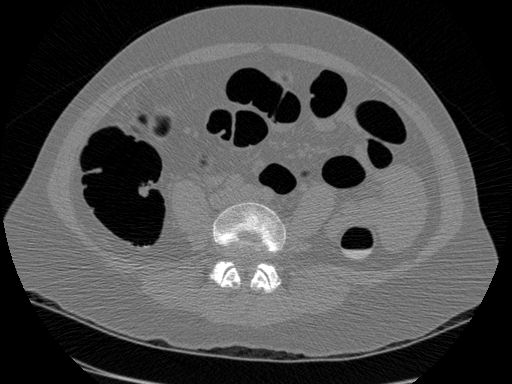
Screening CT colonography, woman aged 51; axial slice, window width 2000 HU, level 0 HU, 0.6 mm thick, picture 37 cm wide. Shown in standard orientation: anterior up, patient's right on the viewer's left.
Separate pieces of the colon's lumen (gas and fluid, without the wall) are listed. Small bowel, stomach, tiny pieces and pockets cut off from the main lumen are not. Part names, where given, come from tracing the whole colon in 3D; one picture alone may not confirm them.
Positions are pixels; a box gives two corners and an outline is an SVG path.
Position: supine (face up), as the fluid layers on the back side.
The slice lies at the top of the iliac crests. 4 separate pieces of colon lumen.
1. Ascending colon, on the patient's right: x1=81 y1=127 x2=164 y2=245; 3.5 cm wide; filled with gas.
2. Descending colon, on the patient's left: x1=341 y1=228 x2=372 y2=258; 2.1 cm wide; about 30% fluid, tagged (350 HU), up to 9 mm deep, fluid at x1=343 y1=247 x2=370 y2=258.
3. Transverse colon, on the patient's left: x1=356 y1=101 x2=405 y2=143; 2.3 cm wide; filled with gas.
4. Transverse colon, on the patient's left: x1=368 y1=139 x2=391 y2=167; 1.5 cm wide; gas-filled, no fluid.
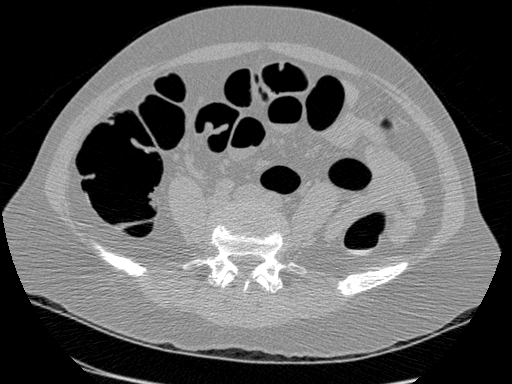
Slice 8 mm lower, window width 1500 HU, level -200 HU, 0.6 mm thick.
5 separate pieces of colon lumen.
1. Ascending colon, on the patient's right: x1=76 y1=111 x2=162 y2=223; 4.2 cm wide; filled with gas.
2. Ascending colon near the right colic (hepatic) flexure, on the patient's right: x1=125 y1=223 x2=151 y2=236; 0.8 cm wide; gas-filled, no fluid.
3. Cecum near the ascending colon, on the patient's right: x1=139 y1=95 x2=184 y2=149; 2.6 cm wide; gas-filled, no fluid.
4. Cecum, on the patient's right: x1=155 y1=74 x2=184 y2=101; 1.6 cm wide; no fluid.
5. Descending colon near the sigmoid colon, on the patient's left: x1=345 y1=213 x2=383 y2=254; 2.0 cm wide; 10% of it is fluid, tagged (280 HU), up to 5 mm deep, fluid at x1=348 y1=248 x2=368 y2=254.
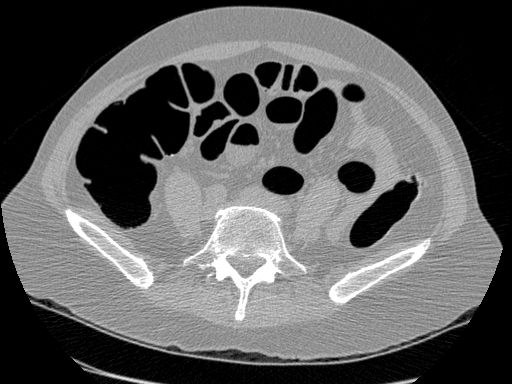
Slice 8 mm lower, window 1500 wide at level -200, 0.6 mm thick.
The open lumen of the colon shows in 3 places.
1. Stretch from the ascending colon to the cecum, on the patient's right: outline M169 66L176 69L187 106L169 100L167 103L188 113L187 134L178 150L169 154L150 135L161 158L139 154L144 164L154 167L156 175L147 196L149 214L140 224L125 227L103 212L102 204L84 185L92 180L79 171L76 155L90 128L103 134L108 132L95 122L106 108L121 101L124 105L131 95L146 87L149 77Z; 4.3 cm wide; gas-filled, no fluid.
2. Cecum, on the patient's right: x1=182 y1=63 x2=213 y2=102; 1.9 cm wide; gas-filled, no fluid.
3. Junction of the sigmoid and descending colon, on the patient's left: outline M404 181L408 184L415 182L416 194L403 215L369 245H353L350 235L355 222L382 194L393 190L399 182Z; 2.1 cm wide; no fluid.